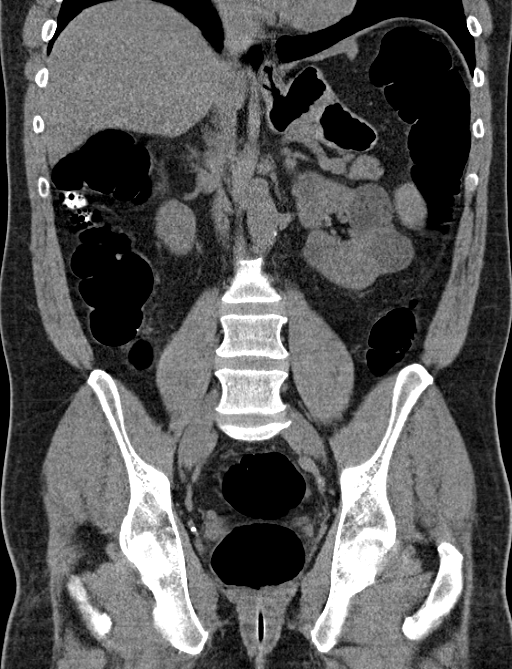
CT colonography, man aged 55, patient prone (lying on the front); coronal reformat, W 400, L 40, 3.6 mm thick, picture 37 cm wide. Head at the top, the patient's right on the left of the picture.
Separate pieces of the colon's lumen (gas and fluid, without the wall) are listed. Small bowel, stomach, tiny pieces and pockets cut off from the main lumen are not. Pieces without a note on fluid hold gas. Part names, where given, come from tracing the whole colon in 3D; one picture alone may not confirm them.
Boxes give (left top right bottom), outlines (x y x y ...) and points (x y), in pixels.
7 separate pieces of colon lumen.
Hepatic flexure, on the patient's right, at outline (106 132 126 134 130 138 129 147 139 147 146 153 145 177 135 193 129 198 115 195 117 183 108 192 103 192 91 186 77 170 78 187 57 186 53 178 60 162 68 163 69 155 79 153 93 137): 3.6 cm wide. Ascending colon near the cecum, on the patient's right, at outline (93 229 94 236 104 231 105 236 123 237 127 249 113 250 116 262 121 263 128 255 136 256 148 267 151 277 133 335 115 345 95 336 92 315 100 311 89 304 81 291 82 282 96 275 80 276 72 266 79 247 102 247 106 243 105 237 83 237): 3.9 cm wide. Cecum, on the patient's right, at (134 347 148 365): 1.0 cm wide. Rectum, near the midline, at (212 525 302 587): 4.2 cm wide. Rectosigmoid region, near the midline, at (225 454 303 516): 3.5 cm wide. Descending colon, on the patient's left, at (368 310 412 369): 2.4 cm wide. Descending colon running into the left colic (splenic) flexure, on the patient's left, at outline (397 29 420 32 429 37 430 41 440 43 449 58 449 67 443 73 454 72 467 94 468 120 466 130 468 133 468 147 460 175 456 179 458 183 457 191 449 195 451 198 450 204 443 205 440 208 447 210 442 214 438 214 439 216 445 215 444 217 438 216 437 214 439 213 434 211 433 205 415 180 413 174 413 169 419 165 411 154 412 150 409 145 409 137 413 126 421 119 420 117 416 116 412 121 406 120 400 113 402 109 396 108 389 101 386 89 396 83 394 80 386 83 388 80 386 78 378 77 377 84 371 79 371 69 381 52 384 38 389 32): 4.2 cm wide.